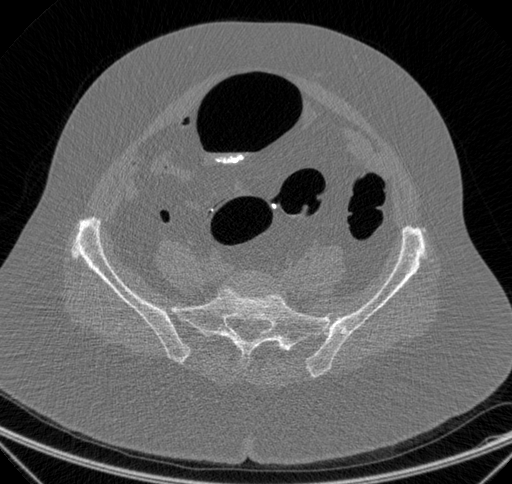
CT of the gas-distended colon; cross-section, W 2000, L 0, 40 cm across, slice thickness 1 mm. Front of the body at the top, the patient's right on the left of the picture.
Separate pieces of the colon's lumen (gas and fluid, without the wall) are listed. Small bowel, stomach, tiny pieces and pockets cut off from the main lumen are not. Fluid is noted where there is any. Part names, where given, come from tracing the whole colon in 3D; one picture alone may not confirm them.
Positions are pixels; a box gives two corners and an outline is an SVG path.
The fluid lies against the back wall of the bowel, so the patient is supine (face up).
The slice lies about 3 cm below the iliac crests. The open lumen of the colon shows in 4 places.
1. Loop of colon, across the midline: x1=197 y1=72 x2=301 y2=163; 6.0 cm wide; fluid fills about 5%, tagged bright, near 500 HU, up to 11 mm deep, fluid at x1=205 y1=150 x2=253 y2=163.
2. Loop of colon, near the midline: x1=211 y1=197 x2=271 y2=244; 3.2 cm wide.
3. Loop of colon, on the patient's left: x1=274 y1=169 x2=324 y2=213; 2.5 cm wide.
4. Loop of colon, on the patient's left: x1=348 y1=174 x2=384 y2=238; 2.3 cm wide.